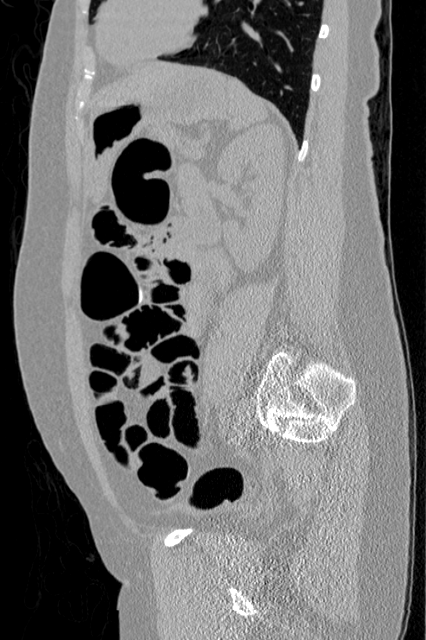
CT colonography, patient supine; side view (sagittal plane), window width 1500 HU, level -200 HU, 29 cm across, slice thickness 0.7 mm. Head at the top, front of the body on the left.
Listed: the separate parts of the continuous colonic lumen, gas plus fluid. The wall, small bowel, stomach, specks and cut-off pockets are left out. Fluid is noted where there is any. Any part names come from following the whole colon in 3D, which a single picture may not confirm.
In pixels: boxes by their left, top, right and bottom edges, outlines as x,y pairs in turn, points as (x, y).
The plane lies 5 cm left of the midline. Colon lumen: 4 pieces.
1. Transverse colon: (l=81, t=252, r=137, b=320); 3.6 cm wide; gas, with bright residue at its wall.
2. Splenic flexure running into the transverse colon: (l=112, t=139, r=170, b=223); 2.9 cm wide.
3. Sigmoid colon: (l=138, t=443, r=187, b=498); 2.7 cm wide.
4. Sigmoid colon: (l=191, t=468, r=242, b=508); 2.1 cm wide.